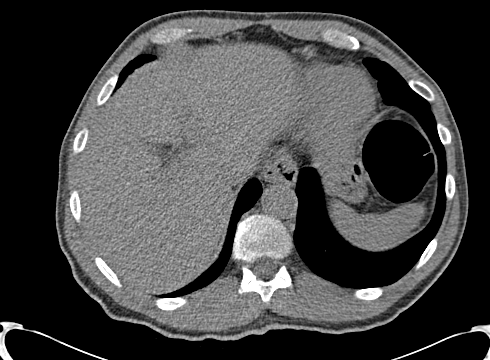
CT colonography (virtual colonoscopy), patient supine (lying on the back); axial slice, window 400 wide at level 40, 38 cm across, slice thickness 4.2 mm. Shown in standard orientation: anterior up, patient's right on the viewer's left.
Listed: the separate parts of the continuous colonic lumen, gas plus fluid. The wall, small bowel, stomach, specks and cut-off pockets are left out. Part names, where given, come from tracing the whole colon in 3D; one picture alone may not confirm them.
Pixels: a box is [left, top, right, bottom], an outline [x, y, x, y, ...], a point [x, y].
Height: about 16 cm above the iliac crests. One piece of colon lumen.
| Part | Side | Place | Width | Content |
| --- | --- | --- | --- | --- |
| splenic flexure | on the patient's left | [364, 122, 432, 201] | 4.5 cm | gas only |